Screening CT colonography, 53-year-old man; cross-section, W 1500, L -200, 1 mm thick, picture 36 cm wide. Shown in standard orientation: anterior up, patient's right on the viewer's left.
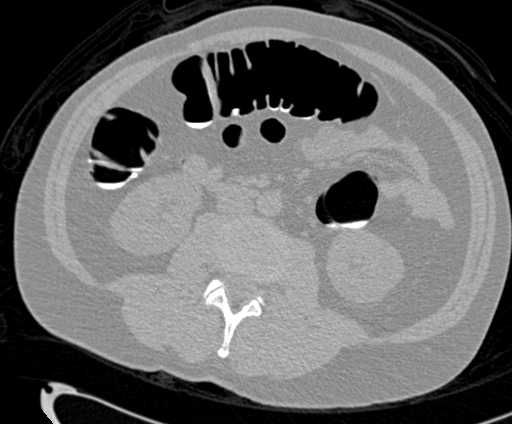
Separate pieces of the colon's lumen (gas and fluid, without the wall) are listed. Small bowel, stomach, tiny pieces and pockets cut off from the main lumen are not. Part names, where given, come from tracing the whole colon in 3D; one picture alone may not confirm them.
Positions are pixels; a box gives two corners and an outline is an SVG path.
Patient supine (lying on the back): fluid settles along the back wall.
The slice lies about 5 cm above the iliac crests. Colon lumen: 5 pieces.
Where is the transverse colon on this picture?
On the patient's right, outline M193 56L199 57V70L211 107L209 123L201 127L187 124L184 117V104L187 96L175 86L172 80L177 66Z, 2.0 cm wide, 5% of it is fluid, contrast-tagged, about 1170 HU, up to 6 mm deep, fluid at x1=187 y1=120 x2=209 y2=127; on the patient's left, x1=218 y1=40 x2=377 y2=121, 4.0 cm wide, gas-filled; some tagged residue lies along the wall.
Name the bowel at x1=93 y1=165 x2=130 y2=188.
Ascending colon, 1.4 cm wide, fluid fills about 30%, contrast-tagged, about 850 HU, up to 6 mm deep, fluid at x1=98 y1=180 x2=124 y2=188.
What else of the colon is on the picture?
Ascending colon, on the patient's right, outline M114 108L141 115L150 120L157 130L156 136L146 129L147 136L154 146L149 152L142 146L138 148L142 165L134 177H131V166L119 163L92 145L95 129L101 118L111 121L117 117L108 112Z, 2.9 cm wide, under 5% fluid, tagged bright, near 700 HU, up to 8 mm deep, fluid at x1=131 y1=166 x2=140 y2=177.
Descending colon, on the patient's left, x1=316 y1=171 x2=377 y2=228, 3.3 cm wide, about 10% fluid, tagged bright, near 550 HU, up to 8 mm deep, fluid at x1=326 y1=218 x2=366 y2=228.